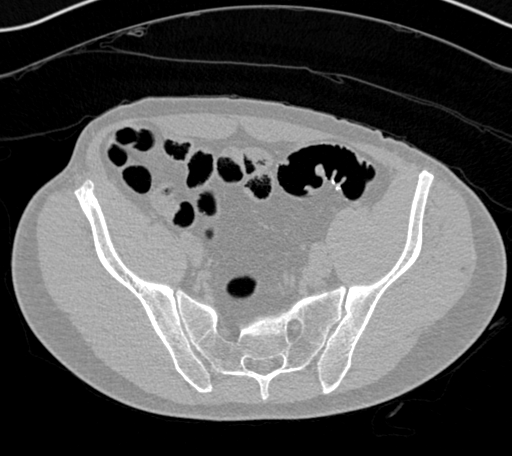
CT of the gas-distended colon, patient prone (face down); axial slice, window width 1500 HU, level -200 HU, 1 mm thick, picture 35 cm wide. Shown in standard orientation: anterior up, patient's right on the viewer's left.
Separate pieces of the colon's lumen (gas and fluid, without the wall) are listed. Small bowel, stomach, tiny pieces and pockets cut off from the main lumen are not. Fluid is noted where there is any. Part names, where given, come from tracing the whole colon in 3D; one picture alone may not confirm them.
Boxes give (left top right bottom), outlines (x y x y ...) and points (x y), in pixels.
The slice lies about 8 cm below the iliac crests. 3 separate pieces of colon lumen.
| Part | Side | Place | Width | Content |
| --- | --- | --- | --- | --- |
| sigmoid colon | on the patient's right | (199 194 214 214) | 0.9 cm | gas |
| sigmoid colon near the rectum | near the midline | (228 278 254 296) | 1.2 cm | gas |
| sigmoid colon | on the patient's left | outline (318 145 344 148 353 153 360 166 364 162 366 169 369 166 372 168 374 173 364 182 359 196 346 196 341 185 347 177 343 175 335 181 338 170 334 168 328 178 321 162 313 168 314 174 321 179 319 186 305 184 302 189 306 192 298 195 288 192 280 184 279 167 290 163 288 157 301 149) | 1.9 cm | gas, with bright residue at its wall |